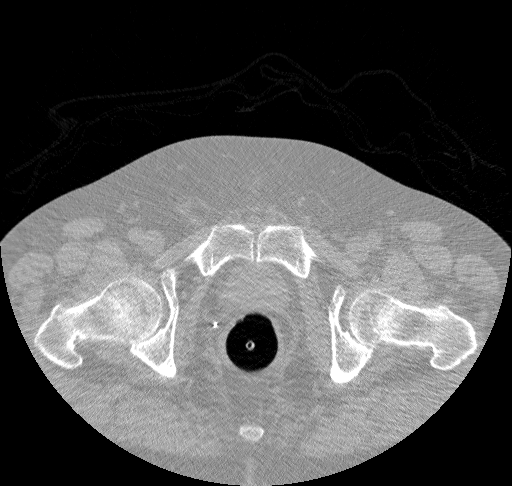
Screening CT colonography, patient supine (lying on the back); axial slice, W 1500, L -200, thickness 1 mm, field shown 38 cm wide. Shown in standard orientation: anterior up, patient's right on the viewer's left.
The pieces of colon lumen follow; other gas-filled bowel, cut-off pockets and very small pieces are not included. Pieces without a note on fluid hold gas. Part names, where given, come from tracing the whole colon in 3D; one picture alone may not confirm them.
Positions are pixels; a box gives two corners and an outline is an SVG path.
Level: about 18 cm below the iliac crests. Colon lumen: one piece.
1. Colonic loop, near the midline: x1=227 y1=315 x2=276 y2=369; 3.6 cm wide.